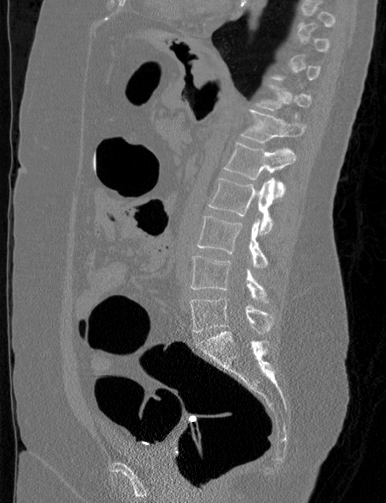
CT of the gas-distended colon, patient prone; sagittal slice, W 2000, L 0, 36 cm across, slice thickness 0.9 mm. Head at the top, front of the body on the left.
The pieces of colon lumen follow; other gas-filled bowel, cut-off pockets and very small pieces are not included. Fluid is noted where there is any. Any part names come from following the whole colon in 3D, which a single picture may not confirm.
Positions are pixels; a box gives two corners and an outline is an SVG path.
The plane lies in the midline. Colon lumen: 5 pieces.
1. Colon: x1=88 y1=296 x2=149 y2=353; 5.2 cm wide.
2. Colon: x1=92 y1=138 x2=158 y2=196; 4.7 cm wide; a little fluid, contrast-tagged, about 470 HU, up to 5 mm deep, fluid at x1=92 y1=156 x2=96 y2=169.
3. Colon: outline M110 376L128 378L142 388L143 396L137 412L139 420L151 397L159 402L162 399L156 394L157 390H168L176 396L181 414L162 440L154 439L153 443L136 440L137 437L130 430L101 410L95 385L98 379Z; 3.9 cm wide; gas-filled; some tagged residue lies along the wall.
4. Colon: x1=126 y1=62 x2=160 y2=104; 2.3 cm wide.
5. Colon: outline M174 342L184 343L196 358L240 384L261 404L271 425L266 436L269 446L260 456L200 482L198 487L180 472L176 458L180 454L179 438L188 424L187 433L202 459L199 418H224L233 413L188 412L177 389L144 369L140 359L145 352L158 345L165 352Z; 4.6 cm wide; gas-filled; some tagged residue lies along the wall.